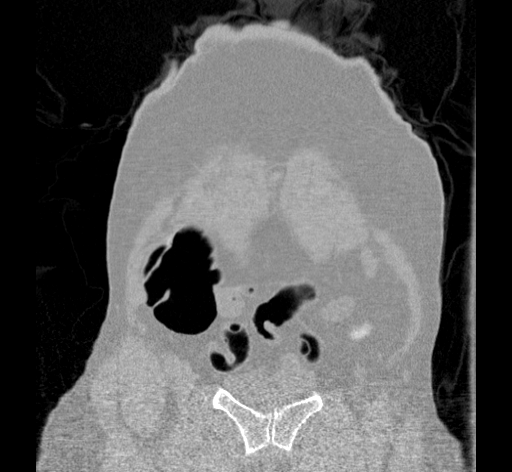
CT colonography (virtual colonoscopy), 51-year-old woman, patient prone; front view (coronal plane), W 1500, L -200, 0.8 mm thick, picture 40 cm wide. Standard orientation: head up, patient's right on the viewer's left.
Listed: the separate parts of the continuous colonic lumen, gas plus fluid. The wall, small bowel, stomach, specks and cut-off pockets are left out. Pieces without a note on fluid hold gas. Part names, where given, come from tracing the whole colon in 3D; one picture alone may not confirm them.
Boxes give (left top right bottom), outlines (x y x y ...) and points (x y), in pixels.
2 separate pieces of colon lumen.
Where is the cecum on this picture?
On the patient's right, (145 230 218 333), 3.8 cm wide; on the patient's right, (146 248 163 271), 0.5 cm wide.